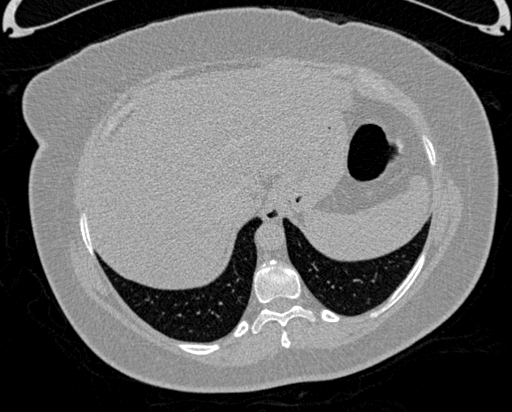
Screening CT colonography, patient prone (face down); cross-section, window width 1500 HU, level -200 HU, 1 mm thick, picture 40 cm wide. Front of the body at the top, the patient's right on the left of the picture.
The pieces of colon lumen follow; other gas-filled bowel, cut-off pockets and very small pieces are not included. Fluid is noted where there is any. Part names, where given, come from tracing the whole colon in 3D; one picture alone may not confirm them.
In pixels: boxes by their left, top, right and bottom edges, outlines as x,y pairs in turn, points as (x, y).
The slice lies about 19 cm above the iliac crests. One piece of colon lumen.
Left colic (splenic) flexure, on the patient's left, at (l=348, t=124, r=393, b=180): 3.1 cm wide.